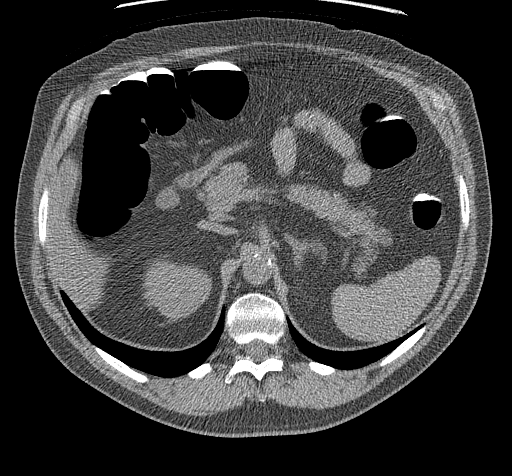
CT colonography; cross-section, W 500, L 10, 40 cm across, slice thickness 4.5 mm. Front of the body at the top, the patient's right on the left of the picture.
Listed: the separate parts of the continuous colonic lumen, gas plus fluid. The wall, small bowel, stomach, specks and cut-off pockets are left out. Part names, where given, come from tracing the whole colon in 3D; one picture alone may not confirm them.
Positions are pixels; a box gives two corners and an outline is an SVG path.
The fluid lies against the front wall of the bowel, so the patient is prone (face down).
The slice lies about 16 cm above the top of the iliac crests. Colon lumen: 5 pieces.
1. Transverse colon running into the hepatic flexure, on the patient's right: outline M153 68L171 72L176 92V74L185 77L190 112L179 105L184 120L169 134L160 133L156 125L153 131L143 115L139 118L147 132L145 140L134 145L148 159L143 196L135 205L116 207L128 212L116 229L103 235L89 234L81 228L79 219L85 141L92 109L103 92L111 97V89L118 87L123 78Z; 5.0 cm wide; under 5% fluid, tagged (940 HU), fluid at x1=121 y1=68 x2=172 y2=82.
2. Transverse colon, on the patient's right: x1=190 y1=62 x2=247 y2=117; 3.9 cm wide; about 15% fluid, tagged (890 HU), up to 9 mm deep, fluid at x1=195 y1=62 x2=240 y2=72.
3. Transverse colon, on the patient's left: x1=362 y1=116 x2=415 y2=166; 3.0 cm wide; a little fluid, contrast-tagged, about 730 HU, up to 5 mm deep, fluid at x1=385 y1=116 x2=400 y2=121.
4. Transverse colon, on the patient's left: x1=365 y1=108 x2=381 y2=121; 0.7 cm wide; filled with gas.
5. Descending colon, on the patient's left: x1=414 y1=194 x2=439 y2=227; 1.9 cm wide; about 20% fluid, contrast-tagged, about 900 HU, up to 7 mm deep, fluid at x1=415 y1=194 x2=435 y2=202.